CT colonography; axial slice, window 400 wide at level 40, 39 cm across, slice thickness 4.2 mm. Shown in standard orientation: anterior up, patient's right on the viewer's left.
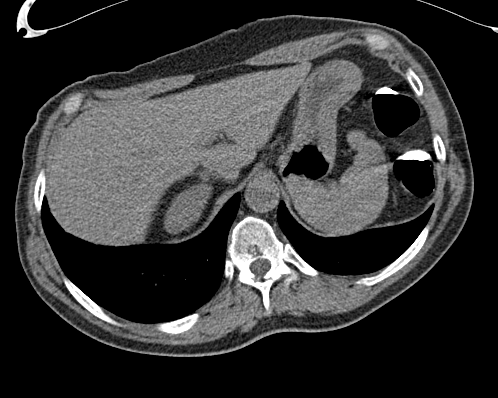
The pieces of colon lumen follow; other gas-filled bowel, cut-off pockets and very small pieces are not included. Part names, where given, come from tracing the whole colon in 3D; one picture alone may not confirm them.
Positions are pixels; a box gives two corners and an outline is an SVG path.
Position: prone, as the fluid layers on the front side.
Level: about 14 cm above the top of the iliac crests. Colon lumen: 2 pieces.
Transverse colon, on the patient's left, at x1=373 y1=88 x2=418 y2=135: 2.8 cm wide, fluid fills about 10%, tagged (780 HU), up to 6 mm deep, fluid at x1=376 y1=88 x2=398 y2=95. Descending colon near the splenic flexure, on the patient's left, at x1=395 y1=152 x2=432 y2=195: 2.1 cm wide, about 20% fluid, tagged bright, near 1610 HU, up to 9 mm deep, fluid at x1=399 y1=152 x2=427 y2=162.
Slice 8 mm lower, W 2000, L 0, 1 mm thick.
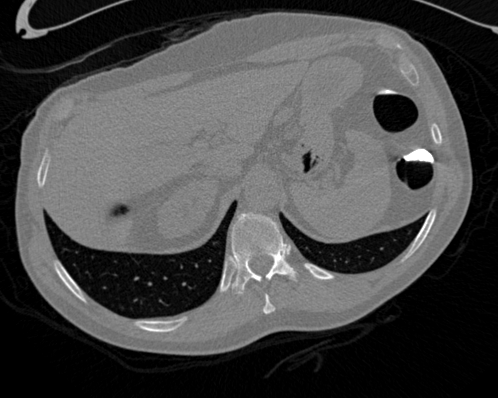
2 separate pieces of colon lumen.
Transverse colon, on the patient's left, at x1=373 y1=89 x2=417 y2=131: 2.8 cm wide, 5% of it is fluid, contrast-tagged, about 670 HU, up to 5 mm deep, fluid at x1=379 y1=89 x2=396 y2=95. Descending colon, on the patient's left, at x1=396 y1=148 x2=433 y2=188: 2.4 cm wide, about 30% fluid, tagged bright, near 2360 HU, up to 13 mm deep, fluid at x1=403 y1=148 x2=433 y2=164.
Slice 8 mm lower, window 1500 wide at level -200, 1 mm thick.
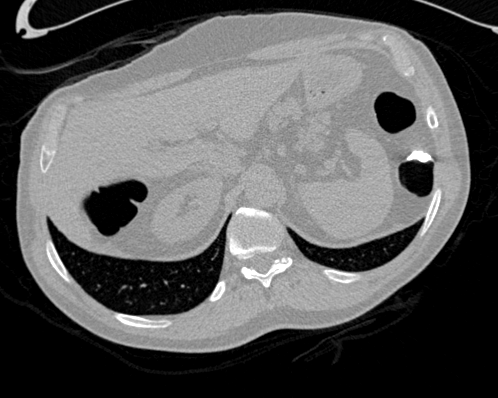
The open lumen of the colon shows in 3 places.
Hepatic flexure, on the patient's right, at outline M127 181L141 183L146 189L145 197L141 201L130 197L128 200L136 207L135 214L114 233L104 234L89 216L85 202L92 192L99 193V188H107Z: 3.1 cm wide, no fluid. Transverse colon, on the patient's left, at x1=375 y1=92 x2=415 y2=132: 2.7 cm wide, filled with gas. Descending colon, on the patient's left, at x1=399 y1=150 x2=432 y2=195: 2.3 cm wide, about 25% fluid, contrast-tagged, about 1540 HU, up to 11 mm deep, fluid at x1=406 y1=150 x2=431 y2=163.